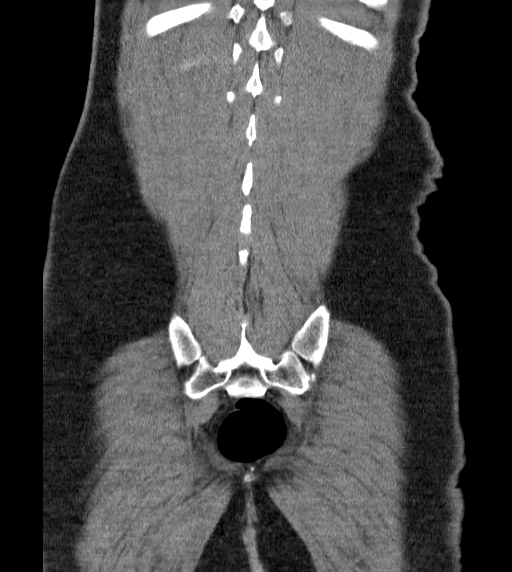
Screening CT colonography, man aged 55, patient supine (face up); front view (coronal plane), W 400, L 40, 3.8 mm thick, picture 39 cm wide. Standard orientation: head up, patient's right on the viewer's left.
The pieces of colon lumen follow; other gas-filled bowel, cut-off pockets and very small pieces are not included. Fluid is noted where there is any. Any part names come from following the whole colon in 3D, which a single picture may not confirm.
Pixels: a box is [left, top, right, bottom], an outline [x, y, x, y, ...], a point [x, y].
One piece of colon lumen.
Rectum near the sigmoid colon, near the midline, at [220, 401, 282, 459]: 3.6 cm wide.